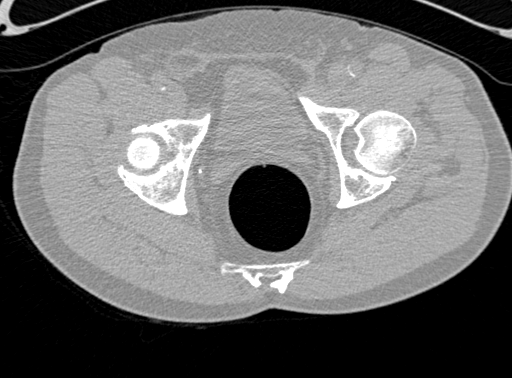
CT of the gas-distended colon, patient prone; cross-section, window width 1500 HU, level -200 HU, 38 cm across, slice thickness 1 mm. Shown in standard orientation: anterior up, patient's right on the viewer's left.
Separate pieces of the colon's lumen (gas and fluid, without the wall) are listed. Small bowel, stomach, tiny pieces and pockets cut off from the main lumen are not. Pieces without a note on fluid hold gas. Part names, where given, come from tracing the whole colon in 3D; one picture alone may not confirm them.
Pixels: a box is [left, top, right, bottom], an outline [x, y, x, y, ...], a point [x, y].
The slice lies about 13 cm below the top of the iliac crests. The open lumen of the colon shows in one place.
1. Loop of colon, near the midline: [229, 165, 309, 250]; 5.8 cm wide.